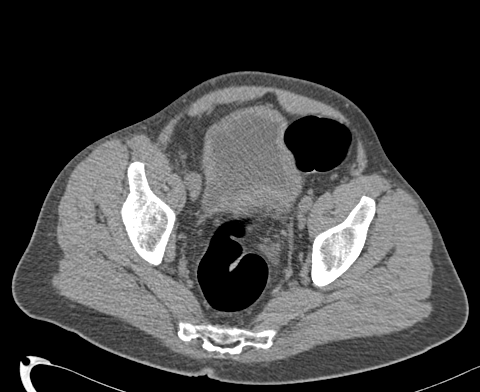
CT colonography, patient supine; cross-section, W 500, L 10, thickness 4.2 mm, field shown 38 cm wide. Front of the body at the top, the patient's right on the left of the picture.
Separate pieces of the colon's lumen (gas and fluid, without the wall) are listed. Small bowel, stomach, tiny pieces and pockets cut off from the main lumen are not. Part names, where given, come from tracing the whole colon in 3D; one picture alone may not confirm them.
Positions are pixels; a box gives two corners and an outline is an SVG path.
Height: about 10 cm below the top of the iliac crests. Colon lumen: 2 pieces.
Colon, near the midline, at outline M228 226L239 230L237 234L229 231L225 235L238 245L239 253L228 263L227 272H233L247 255L260 258L266 267L264 285L258 295L247 305L235 309L215 307L203 290L198 272L213 240Z: 2.8 cm wide, gas only. Colon, on the patient's left, at x1=286 y1=117 x2=348 y2=170: 3.7 cm wide, filled with gas.
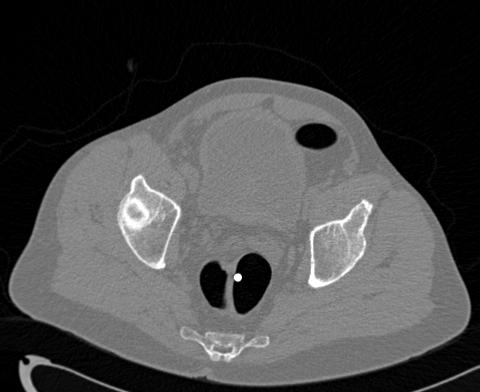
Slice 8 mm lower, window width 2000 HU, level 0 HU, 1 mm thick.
3 separate pieces of colon lumen.
Colon at x1=200 y1=262 x2=226 y2=307: 1.9 cm wide, no fluid. Colon, near the midline, at x1=233 y1=254 x2=270 y2=312: 2.3 cm wide, gas-filled; some tagged residue lies along the wall. Colon, on the patient's left, at x1=296 y1=124 x2=335 y2=148: 1.9 cm wide, gas only.
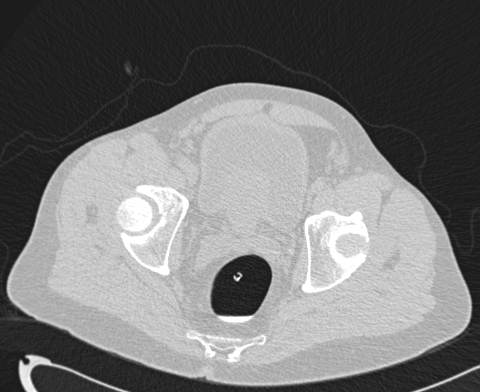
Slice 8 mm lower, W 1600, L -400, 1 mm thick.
One piece of colon lumen.
Colon, near the midline, at x1=212 y1=255 x2=271 y2=321: 4.0 cm wide, 5% of it is fluid, contrast-tagged, about 770 HU, up to 6 mm deep, fluid at x1=219 y1=314 x2=251 y2=321.